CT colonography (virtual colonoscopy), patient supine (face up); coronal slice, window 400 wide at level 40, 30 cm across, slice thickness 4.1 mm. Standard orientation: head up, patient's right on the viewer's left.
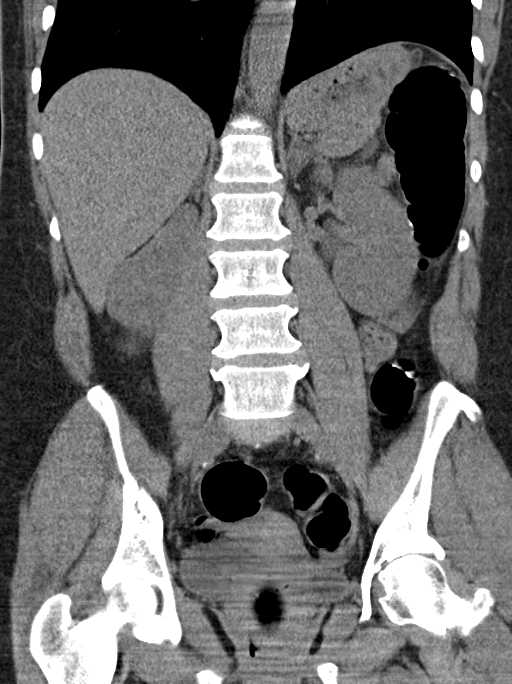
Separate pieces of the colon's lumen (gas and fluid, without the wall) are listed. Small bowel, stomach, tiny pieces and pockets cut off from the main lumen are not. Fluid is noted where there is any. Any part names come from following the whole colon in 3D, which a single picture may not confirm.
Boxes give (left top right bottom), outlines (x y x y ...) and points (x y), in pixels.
5 separate pieces of colon lumen.
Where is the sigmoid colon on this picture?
Near the midline, (203 463 264 519), 3.1 cm wide; on the patient's left, outline (298 467 302 468 304 473 308 476 316 475 322 482 319 492 304 508 302 508 299 504 296 504 295 494 291 487 286 484 286 475 288 472 293 468), 1.4 cm wide; on the patient's left, outline (335 500 340 501 344 505 345 519 348 523 347 530 333 544 316 544 309 533 310 523 319 519 326 512 331 502), 1.7 cm wide.
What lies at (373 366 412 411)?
Junction of the sigmoid and descending colon, 2.2 cm wide.
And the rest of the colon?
Descending colon running into the left colic (splenic) flexure, on the patient's left, (387 70 464 247), 3.9 cm wide.